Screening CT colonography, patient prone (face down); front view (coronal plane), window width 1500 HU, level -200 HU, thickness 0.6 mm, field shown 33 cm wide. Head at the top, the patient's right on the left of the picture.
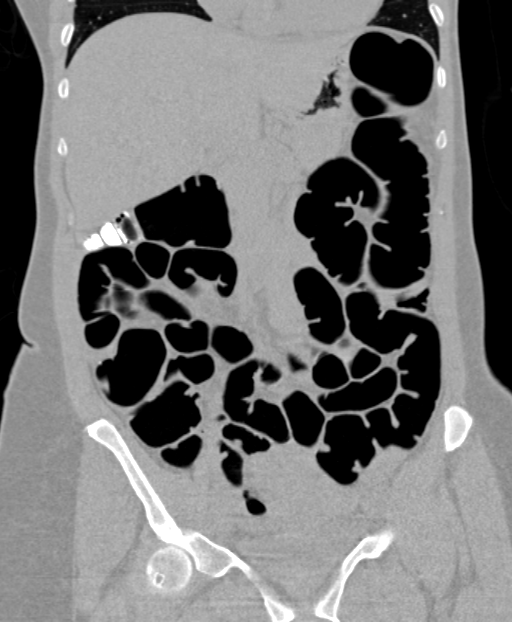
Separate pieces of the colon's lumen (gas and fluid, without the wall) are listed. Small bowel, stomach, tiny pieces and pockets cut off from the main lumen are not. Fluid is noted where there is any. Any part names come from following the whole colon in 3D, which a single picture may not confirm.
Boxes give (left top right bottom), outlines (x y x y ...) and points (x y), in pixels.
Colon lumen: 9 pieces.
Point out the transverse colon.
Transverse colon running into the hepatic flexure, on the patient's right, (135 175 230 247), 3.4 cm wide; on the patient's left, outline (378 118 396 119 404 132 399 142 407 140 414 144 426 164 426 173 420 176 427 178 428 191 424 196 428 212 421 214 427 225 419 232 428 234 429 260 425 267 417 267 423 273 421 277 405 286 383 286 370 266 372 245 392 250 373 233 375 223 389 222 383 216 390 202 387 185 391 181 378 176 355 156 352 141 363 121), 2.9 cm wide.
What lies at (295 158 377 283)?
Sigmoid colon, 3.0 cm wide.
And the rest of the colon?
Hepatic flexure, on the patient's right, outline (124 213 131 214 131 218 135 223 136 232 141 236 140 238 136 241 130 241 129 243 103 244 97 249 86 249 84 246 85 240 89 239 93 234 99 234 105 223 116 222 117 219 121 218 121 214), 1.6 cm wide, part gas, part fluid.
Cecum, on the patient's right, outline (131 329 155 330 163 343 165 354 154 381 144 395 133 404 124 405 108 398 108 377 99 377 97 369 103 361 115 359 120 338 126 330), 3.0 cm wide.
Cecum, on the patient's right, outline (177 382 188 386 182 392 184 396 192 397 197 394 193 402 198 409 199 421 195 426 189 426 188 432 178 436 176 440 161 446 151 446 135 432 131 420 137 415 138 409 161 396 169 386), 2.9 cm wide.
Sigmoid colon, on the patient's left, outline (361 292 375 299 378 320 395 310 433 324 439 385 422 432 412 434 412 446 381 446 372 436 368 463 355 458 350 471 356 477 340 483 317 458 331 450 325 443 329 420 358 416 369 428 367 414 383 408 398 428 396 397 420 396 403 387 401 375 409 371 398 365 418 335 409 332 399 348 386 353 358 339 346 302), 2.5 cm wide.
Descending colon running into the splenic flexure, on the patient's left, (350 33 432 104), 3.5 cm wide.
Splenic flexure, on the patient's left, (352 88 384 115), 1.4 cm wide.